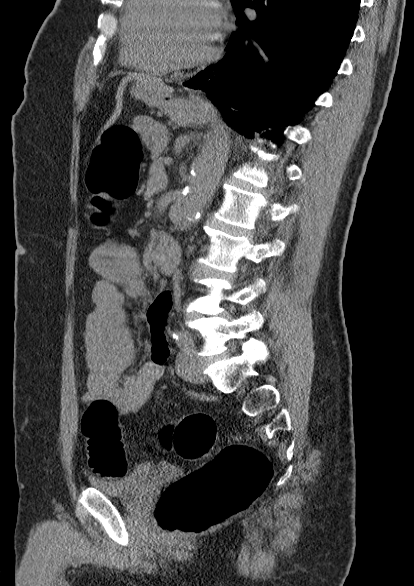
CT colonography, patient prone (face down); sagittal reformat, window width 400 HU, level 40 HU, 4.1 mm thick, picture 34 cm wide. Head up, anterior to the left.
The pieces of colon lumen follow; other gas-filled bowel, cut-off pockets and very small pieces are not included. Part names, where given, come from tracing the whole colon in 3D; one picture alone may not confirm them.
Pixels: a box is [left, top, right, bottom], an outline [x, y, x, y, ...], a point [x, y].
The plane lies 2 cm left of the midline. Colon lumen: 4 pieces.
1. Sigmoid colon: [82, 402, 126, 475]; 2.6 cm wide; under 5% fluid, up to 13 mm deep, fluid at [111, 404, 126, 408].
2. Transverse colon near the hepatic flexure: [86, 128, 141, 196]; 3.7 cm wide; gas only.
3. Rectum near the sigmoid colon: outline [233, 447, 255, 451, 269, 465, 271, 474, 260, 492, 244, 507, 206, 526, 162, 526, 156, 514, 167, 490]; 4.5 cm wide; gas-filled, no fluid.
4. Sigmoid colon: [175, 415, 214, 457]; 2.8 cm wide; gas only.